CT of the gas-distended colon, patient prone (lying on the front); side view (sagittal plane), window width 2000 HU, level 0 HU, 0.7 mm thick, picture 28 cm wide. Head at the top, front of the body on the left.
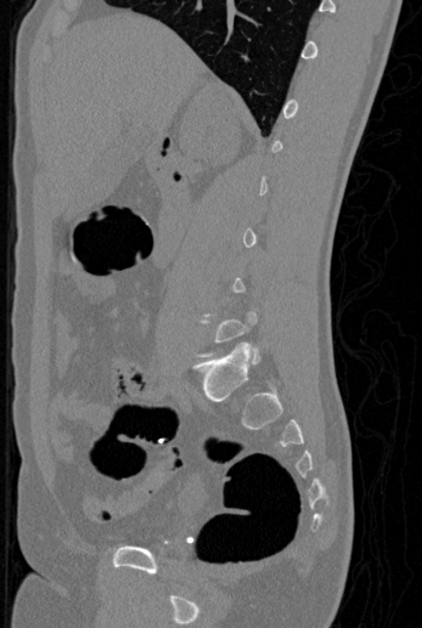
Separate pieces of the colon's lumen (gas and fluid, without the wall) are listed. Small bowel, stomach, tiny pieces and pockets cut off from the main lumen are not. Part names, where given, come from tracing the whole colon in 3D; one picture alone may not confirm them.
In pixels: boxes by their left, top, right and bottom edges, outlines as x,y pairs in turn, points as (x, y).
The plane lies 3 cm right of the midline. Colon lumen: 4 pieces.
1. Transverse colon: (l=74, t=206, r=152, b=275); 3.3 cm wide; no fluid.
2. Sigmoid colon: outline (124,406,168,408,176,415,177,425,171,439,161,436,156,442,147,440,145,436,141,438,139,434,131,438,118,433,118,441,133,443,142,449,145,457,138,472,116,479,97,468,91,459,91,452,110,428,116,412); 2.4 cm wide; filled with gas.
3. Rectum: outline (257,453,274,459,294,483,299,512,293,537,277,552,259,559,222,563,199,558,197,543,188,542,188,538,197,539,207,522,217,515,252,513,246,508,225,506,224,488,231,480,227,473,232,466); 3.7 cm wide; almost all gas.
4. Upper rectum or lowest sigmoid colon: (l=206, t=439, r=240, b=462); 1.3 cm wide; no fluid.